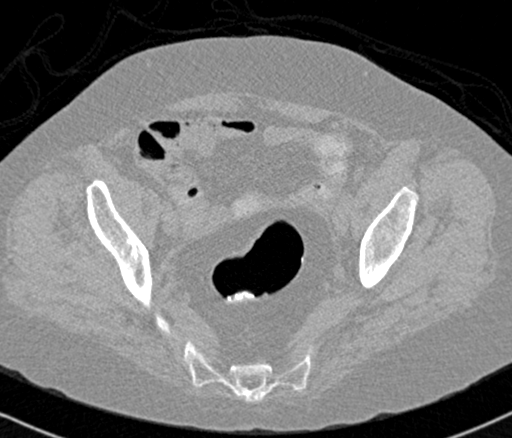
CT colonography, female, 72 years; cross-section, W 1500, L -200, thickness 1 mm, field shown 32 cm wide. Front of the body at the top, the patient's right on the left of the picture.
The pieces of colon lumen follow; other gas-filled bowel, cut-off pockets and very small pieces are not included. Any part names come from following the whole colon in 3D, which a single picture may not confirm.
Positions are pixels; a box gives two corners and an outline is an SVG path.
Position: supine (lying on the back), as the fluid layers on the back side.
Height: about 9 cm below the iliac crests. Colon lumen: one piece.
1. Colonic loop, near the midline: outline M277 222L289 225L300 237L302 253L297 271L274 291L265 290L257 298L228 300L214 283L216 267L223 261L243 258L266 229Z; 3.1 cm wide; fluid fills about 5%, tagged bright, near 540 HU, up to 8 mm deep, fluid at x1=227 y1=289 x2=258 y2=301.